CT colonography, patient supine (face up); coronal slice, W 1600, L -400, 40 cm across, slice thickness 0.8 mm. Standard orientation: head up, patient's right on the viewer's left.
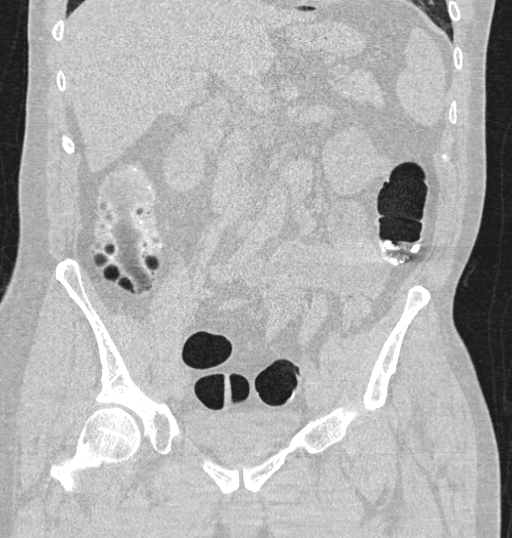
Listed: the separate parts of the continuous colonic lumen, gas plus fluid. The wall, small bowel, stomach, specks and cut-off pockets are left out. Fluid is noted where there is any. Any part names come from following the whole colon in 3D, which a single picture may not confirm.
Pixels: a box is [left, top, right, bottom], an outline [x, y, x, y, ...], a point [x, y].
The open lumen of the colon shows in 6 places.
1. Hepatic flexure running into the ascending colon, on the patient's right: [91, 166, 160, 291]; 4.1 cm wide; both gas and fluid.
2. Sigmoid colon, on the patient's right: [183, 332, 231, 368]; 2.8 cm wide.
3. Sigmoid colon, on the patient's right: [195, 374, 223, 409]; 2.1 cm wide.
4. Sigmoid colon, on the patient's right: [230, 374, 248, 401]; 1.4 cm wide.
5. Sigmoid colon, near the midline: [255, 360, 296, 405]; 2.7 cm wide.
6. Descending colon near the sigmoid colon, on the patient's left: [378, 163, 426, 264]; 3.4 cm wide; gas, with bright residue at its wall.